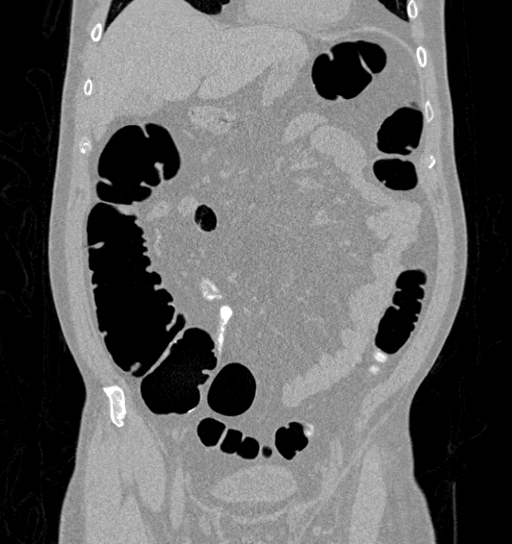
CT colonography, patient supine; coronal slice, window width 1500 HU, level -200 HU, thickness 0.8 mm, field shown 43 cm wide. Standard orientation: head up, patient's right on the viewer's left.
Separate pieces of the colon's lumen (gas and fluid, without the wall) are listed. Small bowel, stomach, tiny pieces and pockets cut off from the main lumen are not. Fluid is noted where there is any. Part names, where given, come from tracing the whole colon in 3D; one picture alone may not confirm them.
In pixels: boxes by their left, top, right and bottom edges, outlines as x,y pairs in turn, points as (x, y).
Colon lumen: 11 pieces.
| Part | Side | Place | Width | Content |
| --- | --- | --- | --- | --- |
| ascending colon near the cecum | on the patient's right | outline (98,203,135,217,133,222,141,230,141,244,146,248,142,255,149,260,144,270,159,275,160,282,154,283,153,289,164,289,172,298,166,303,173,311,165,330,171,329,178,315,184,320,159,357,139,376,133,373,141,363,135,361,124,370,107,348,108,333,99,329,94,292,98,284,92,283,94,271,89,266,89,249,99,249,105,242,89,244,87,232,89,214) | 5.4 cm | gas |
| right colic (hepatic) flexure running into the ascending colon | on the patient's right | (l=97, t=124, r=179, b=204) | 4.3 cm | gas |
| cecum | on the patient's right | outline (194,328,208,334,213,343,210,351,216,359,214,367,200,371,207,377,196,385,198,402,185,412,154,412,142,396,141,384,168,357,172,346,185,331) | 4.1 cm | gas |
| sigmoid colon | on the patient's right | (l=198, t=418, r=224, b=445) | 1.9 cm | gas |
| sigmoid colon | near the midline | (l=208, t=363, r=255, b=415) | 3.6 cm | gas |
| sigmoid colon | near the midline | (l=221, t=430, r=258, b=457) | 1.5 cm | gas |
| sigmoid colon | on the patient's left | (l=276, t=422, r=307, b=458) | 2.0 cm | gas |
| left colic (splenic) flexure running into the transverse colon | on the patient's left | (l=312, t=41, r=385, b=99) | 3.2 cm | gas |
| descending colon | on the patient's left | (l=374, t=159, r=416, b=189) | 2.4 cm | gas |
| descending colon near the sigmoid colon | on the patient's left | outline (412,270,424,275,424,282,418,284,423,292,422,297,415,299,420,303,420,308,414,313,416,320,412,322,413,328,405,341,396,351,388,353,376,344,379,324,387,309,400,308,393,302,395,293,402,290,396,283,403,272) | 2.6 cm | gas-filled; some tagged residue lies along the wall |
| descending colon | on the patient's left | (l=378, t=108, r=422, b=154) | 2.9 cm | gas |